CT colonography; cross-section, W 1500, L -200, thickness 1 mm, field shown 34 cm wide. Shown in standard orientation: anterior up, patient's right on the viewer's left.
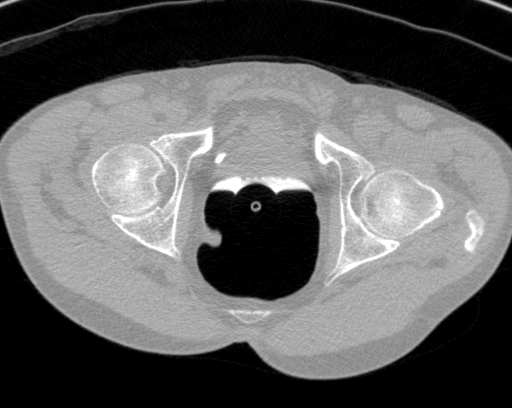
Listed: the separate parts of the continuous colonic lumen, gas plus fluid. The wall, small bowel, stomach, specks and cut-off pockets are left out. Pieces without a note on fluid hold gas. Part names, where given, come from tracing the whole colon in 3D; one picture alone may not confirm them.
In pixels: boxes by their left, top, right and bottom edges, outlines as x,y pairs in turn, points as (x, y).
Patient prone: fluid settles along the front wall.
Level: about 15 cm below the iliac crests. The open lumen of the colon shows in one place.
1. Rectum, near the midline: (l=198, t=177, r=318, b=299); 6.4 cm wide; fluid fills about 10%, tagged bright, near 540 HU, up to 15 mm deep, fluid at (l=211, t=177, r=310, b=198).